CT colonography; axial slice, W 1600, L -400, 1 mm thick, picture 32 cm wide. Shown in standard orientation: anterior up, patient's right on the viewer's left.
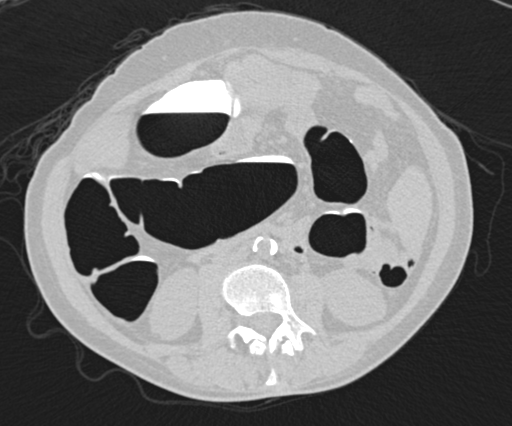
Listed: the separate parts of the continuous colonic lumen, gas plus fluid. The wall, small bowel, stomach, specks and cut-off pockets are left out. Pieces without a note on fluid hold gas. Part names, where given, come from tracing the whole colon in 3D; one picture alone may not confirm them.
Pixels: a box is [left, top, right, bottom], an outline [x, y, x, y, ...], a point [x, y].
Position: prone (face down), as the fluid layers on the anterior side.
Level: about 4 cm above the iliac crests. 6 separate pieces of colon lumen.
| Part | Side | Place | Width | Content |
| --- | --- | --- | --- | --- |
| colonic loop | on the patient's right | outline [93, 173, 99, 175, 96, 182, 105, 189, 108, 205, 125, 225, 123, 236, 132, 236, 138, 247, 134, 254, 102, 268, 95, 266, 89, 274, 83, 274, 76, 269, 70, 253, 65, 212, 81, 181] | 3.5 cm | under 5% fluid, tagged (530 HU), up to 6 mm deep, fluid at [85, 173, 99, 181] |
| colonic loop | on the patient's right | [91, 261, 157, 320] | 3.0 cm | gas-filled; some tagged residue lies along the wall |
| colonic loop | on the patient's right | outline [263, 156, 281, 156, 291, 161, 296, 175, 294, 191, 256, 223, 197, 248, 182, 247, 152, 235, 145, 229, 141, 212, 137, 223, 129, 219, 110, 184, 116, 179, 166, 182, 171, 178, 181, 189, 186, 177, 206, 168] | 4.4 cm | a little fluid, tagged bright, near 1010 HU, up to 6 mm deep, fluid at [240, 156, 291, 164] |
| colonic loop | on the patient's right | [137, 80, 232, 156] | 4.0 cm | 40% of it is fluid, tagged (1050 HU), up to 23 mm deep, fluid at [145, 80, 232, 116] |
| colonic loop | on the patient's left | [305, 127, 366, 202] | 3.2 cm | gas |
| colonic loop | on the patient's left | [309, 209, 365, 256] | 2.8 cm | fluid fills about 5%, tagged (700 HU), up to 5 mm deep, fluid at [332, 209, 358, 216] |
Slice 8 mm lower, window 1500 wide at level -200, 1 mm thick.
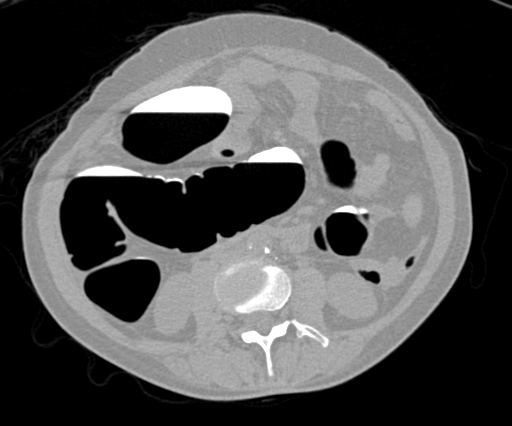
The open lumen of the colon shows in 6 places.
| Part | Side | Place | Width | Content |
| --- | --- | --- | --- | --- |
| colonic loop | on the patient's right | outline [276, 147, 290, 149, 304, 174, 300, 194, 285, 210, 230, 236, 216, 232, 215, 241, 200, 250, 182, 251, 133, 232, 108, 198, 104, 203, 106, 214, 124, 236, 113, 245, 123, 245, 123, 251, 87, 269, 73, 263, 74, 255, 68, 251, 62, 232, 60, 210, 69, 184, 80, 172, 113, 166, 139, 173, 146, 179, 159, 176, 165, 184, 165, 179, 176, 178, 185, 194, 186, 181, 192, 176, 202, 179, 203, 173, 211, 168, 232, 169] | 4.0 cm | fluid fills about 5%, contrast-tagged, about 1120 HU, up to 11 mm deep, fluid at [244, 147, 300, 164] and [77, 166, 141, 177] |
| colonic loop | on the patient's right | [85, 260, 159, 321] | 3.3 cm | gas |
| colonic loop | on the patient's right | [122, 87, 229, 163] | 4.1 cm | about 35% fluid, tagged bright, near 1040 HU, up to 18 mm deep, fluid at [132, 87, 229, 115] |
| colonic loop | on the patient's left | [315, 228, 325, 249] | 0.5 cm | gas |
| colonic loop | on the patient's left | [322, 141, 354, 186] | 1.7 cm | gas |
| colonic loop | on the patient's left | [327, 206, 366, 254] | 2.3 cm | fluid fills about 10%, contrast-tagged, about 970 HU, up to 6 mm deep, fluid at [335, 206, 365, 215] |
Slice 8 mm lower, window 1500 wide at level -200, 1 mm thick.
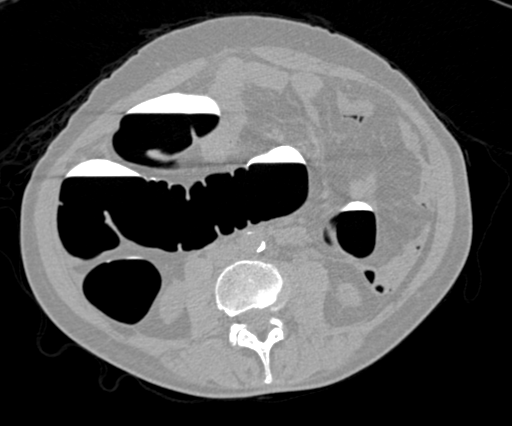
The open lumen of the colon shows in 4 places.
| Part | Side | Place | Width | Content |
| --- | --- | --- | --- | --- |
| colonic loop | on the patient's right | outline [281, 146, 292, 147, 299, 153, 307, 175, 305, 199, 287, 214, 255, 223, 247, 219, 245, 226, 234, 226, 227, 234, 215, 224, 216, 237, 212, 241, 189, 250, 178, 242, 176, 250, 170, 251, 126, 237, 104, 209, 103, 222, 117, 236, 116, 246, 83, 258, 70, 253, 61, 240, 61, 186, 67, 174, 85, 161, 110, 161, 137, 173, 146, 182, 163, 181, 168, 190, 180, 185, 189, 201, 190, 189, 196, 182, 206, 187, 205, 179, 210, 175, 228, 173, 233, 177, 239, 168, 248, 171, 251, 159] | 3.9 cm | about 10% fluid, contrast-tagged, about 1080 HU, up to 12 mm deep, fluid at [247, 146, 304, 166] and [67, 159, 138, 177] |
| colonic loop | on the patient's right | [83, 260, 160, 323] | 3.7 cm | gas |
| colonic loop | on the patient's right | outline [171, 93, 209, 97, 218, 110, 214, 127, 198, 135, 191, 124, 191, 142, 172, 153, 157, 147, 144, 151, 151, 160, 172, 162, 167, 166, 151, 166, 122, 157, 115, 150, 113, 137, 127, 112, 140, 103] | 3.2 cm | fluid fills about 30%, tagged (1040 HU), up to 15 mm deep, fluid at [127, 93, 218, 116] |
| colonic loop | on the patient's left | [332, 202, 375, 257] | 2.4 cm | about 10% fluid, contrast-tagged, about 1230 HU, up to 7 mm deep, fluid at [342, 202, 372, 212] |